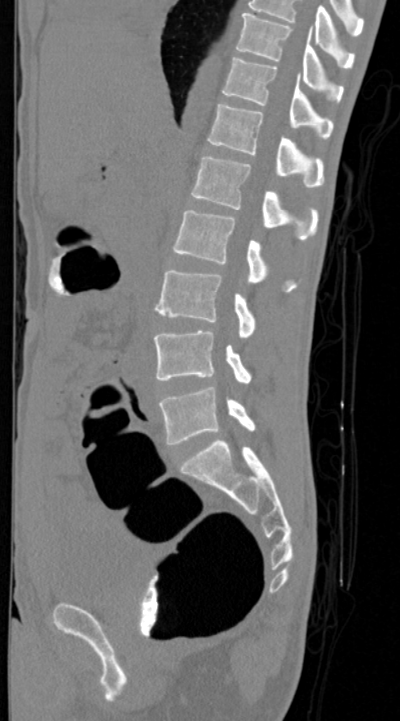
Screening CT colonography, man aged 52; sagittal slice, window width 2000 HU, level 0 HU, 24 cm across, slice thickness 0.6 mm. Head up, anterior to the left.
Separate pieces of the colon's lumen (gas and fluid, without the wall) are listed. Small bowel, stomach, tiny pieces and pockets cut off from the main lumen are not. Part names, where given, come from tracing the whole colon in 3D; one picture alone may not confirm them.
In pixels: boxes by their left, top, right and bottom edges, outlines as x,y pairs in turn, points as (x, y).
Position: prone (lying on the front), as the fluid layers on the front side.
The plane lies in the midline. The open lumen of the colon shows in 5 places.
1. Transverse colon: (l=49, t=246, r=119, b=292); 2.5 cm wide; about 20% fluid, contrast-tagged, about 660 HU, up to 10 mm deep, fluid at (l=49, t=249, r=65, b=292).
2. Transverse colon: (l=58, t=227, r=89, b=244); 1.0 cm wide; gas only.
3. Sigmoid colon: outline (118,409,124,409,128,423,117,434,146,435,163,464,162,474,146,488,156,488,169,478,176,478,201,503,199,513,167,540,142,539,130,530,124,521,130,506,113,509,106,505,89,470,87,456,97,445,94,441,83,445,83,421,86,417,101,419); 3.9 cm wide; no fluid.
4. Sigmoid colon: (l=91, t=386, r=119, b=408); 1.1 cm wide; gas only.
5. Rectum near the sigmoid colon: (l=140, t=512, r=263, b=638); 5.6 cm wide; a little fluid, tagged (1250 HU), up to 9 mm deep, fluid at (l=148, t=580, r=157, b=594) and (l=140, t=615, r=154, b=634).